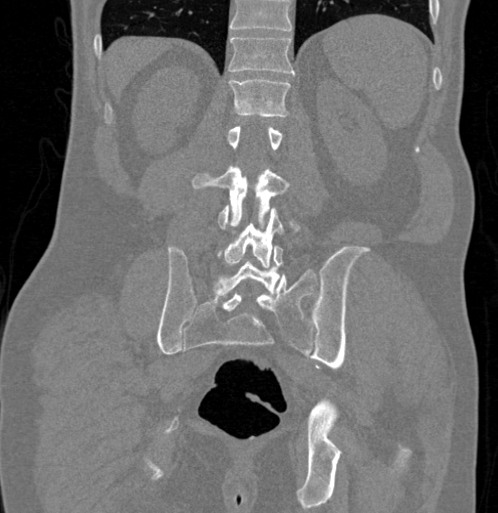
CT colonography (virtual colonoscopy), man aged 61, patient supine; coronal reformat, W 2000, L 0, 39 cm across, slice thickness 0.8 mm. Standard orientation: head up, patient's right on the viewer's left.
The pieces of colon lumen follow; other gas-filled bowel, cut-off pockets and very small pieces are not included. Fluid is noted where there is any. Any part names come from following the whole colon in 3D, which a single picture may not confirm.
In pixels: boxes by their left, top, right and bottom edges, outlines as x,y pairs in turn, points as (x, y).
One piece of colon lumen.
| Part | Side | Place | Width |
| --- | --- | --- | --- |
| rectum | near the midline | (l=199, t=359, r=285, b=438) | 3.3 cm |